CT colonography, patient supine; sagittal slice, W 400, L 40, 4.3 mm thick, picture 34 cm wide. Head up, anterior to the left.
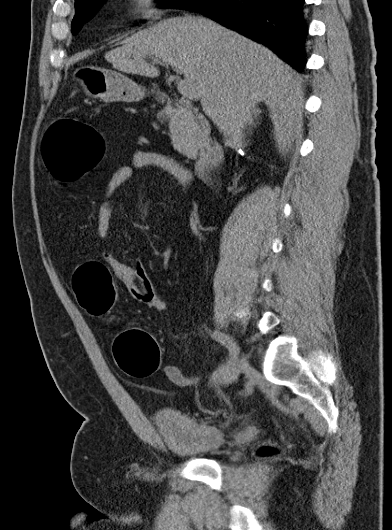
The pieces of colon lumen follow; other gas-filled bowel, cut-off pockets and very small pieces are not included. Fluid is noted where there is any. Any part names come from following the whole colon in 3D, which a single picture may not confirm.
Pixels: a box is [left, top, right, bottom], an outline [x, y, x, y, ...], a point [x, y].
The plane lies 3 cm right of the midline. The open lumen of the colon shows in 3 places.
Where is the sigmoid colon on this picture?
[73, 263, 113, 313], 3.1 cm wide; [113, 332, 157, 375], 3.5 cm wide.
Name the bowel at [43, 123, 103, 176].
Transverse colon, 3.7 cm wide.